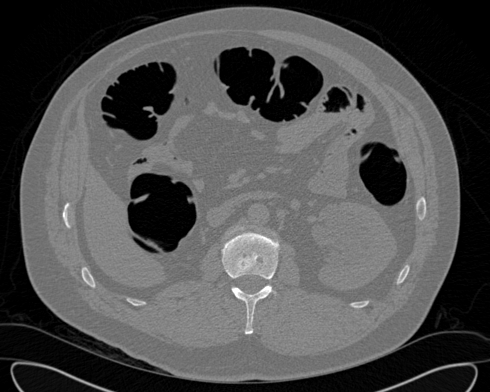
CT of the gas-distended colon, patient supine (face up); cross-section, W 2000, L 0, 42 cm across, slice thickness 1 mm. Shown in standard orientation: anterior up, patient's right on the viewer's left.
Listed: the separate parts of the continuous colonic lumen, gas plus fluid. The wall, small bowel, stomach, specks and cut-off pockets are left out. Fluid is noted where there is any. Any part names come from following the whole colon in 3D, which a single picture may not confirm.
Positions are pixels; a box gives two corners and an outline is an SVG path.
Height: about 9 cm above the top of the iliac crests. Colon lumen: 5 pieces.
Transverse colon running into the hepatic flexure, on the patient's right, at outline M155 62L161 72L164 71L161 63L170 65L174 71V82L167 92L172 94V99L161 114L155 112L152 105L141 108L150 112L148 118L155 117L156 129L150 137L139 139L123 128L107 123L103 115L114 119L116 116L102 109V100L104 97L113 99L107 90L120 82L118 78L122 74Z: 3.4 cm wide. Ascending colon, on the patient's right, at x1=128 y1=174 x2=195 y2=250: 4.4 cm wide. Ascending colon, on the patient's right, at x1=134 y1=238 x2=155 y2=251: 0.3 cm wide. Transverse colon, near the midline, at outline M240 47L248 51L249 57L253 49H258L268 53L274 61L269 77L273 83L266 103L276 86L279 98L285 95L280 74L281 68L289 65L286 59L297 56L319 71L322 83L317 93L307 103L298 102L305 110L299 115L293 113V118L288 120L276 121L263 116L258 106L252 107L256 98L253 94L246 104L235 102L227 92L230 86L220 79V55Z: 3.3 cm wide. Descending colon, on the patient's left, at x1=360 y1=143 x2=405 y2=204: 3.4 cm wide.
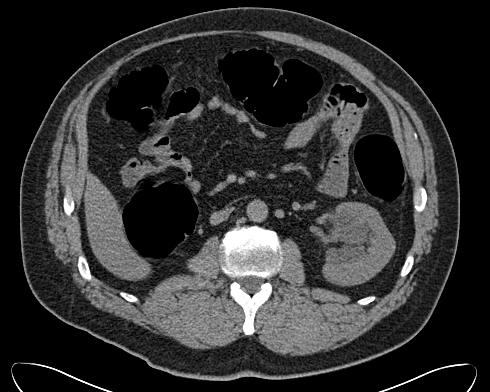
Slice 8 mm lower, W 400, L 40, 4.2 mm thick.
The open lumen of the colon shows in 4 places.
Transverse colon running into the hepatic flexure, on the patient's right, at outline M147 69L151 71L154 78L157 77L154 69L159 70L164 75V83L154 100L141 105L138 109L140 111L149 110L151 115L136 118L130 113H115L110 105L123 111L127 110L111 98L112 91L115 89L121 94V90L127 95L129 93L120 85L121 81L127 76L133 81L131 75L134 73L141 79L145 75L143 70Z: 2.2 cm wide. Ascending colon, on the patient's right, at x1=124 y1=184 x2=197 y2=256: 4.3 cm wide. Transverse colon, near the midline, at outline M249 51L271 58L269 69L277 71L271 90L280 77L285 86L289 82L285 64L290 60L315 71L319 85L305 100V109L298 119H286L281 125L263 122L255 115L256 108L251 111L246 108L248 95H235L223 73L224 60L230 56V66L236 53Z: 3.5 cm wide. Descending colon, on the patient's left, at x1=355 y1=136 x2=402 y2=195: 3.6 cm wide.
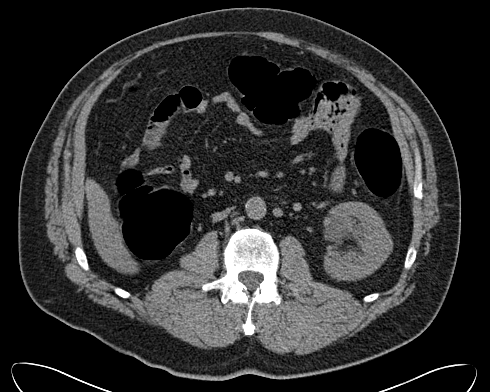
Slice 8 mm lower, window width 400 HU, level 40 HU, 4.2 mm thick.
5 separate pieces of colon lumen.
Ascending colon near the cecum, on the patient's right, at outline M141 187L148 188L149 190L136 200L125 211L122 212L121 202L123 198L129 193Z: 0.9 cm wide. Ascending colon near the cecum, on the patient's right, at x1=122 y1=175 x2=138 y2=189: 0.9 cm wide. Ascending colon, on the patient's right, at x1=123 y1=193 x2=189 y2=257: 4.4 cm wide. Transverse colon, near the midline, at x1=230 y1=58 x2=310 y2=122: 3.5 cm wide. Descending colon, on the patient's left, at x1=356 y1=131 x2=400 y2=194: 3.6 cm wide.